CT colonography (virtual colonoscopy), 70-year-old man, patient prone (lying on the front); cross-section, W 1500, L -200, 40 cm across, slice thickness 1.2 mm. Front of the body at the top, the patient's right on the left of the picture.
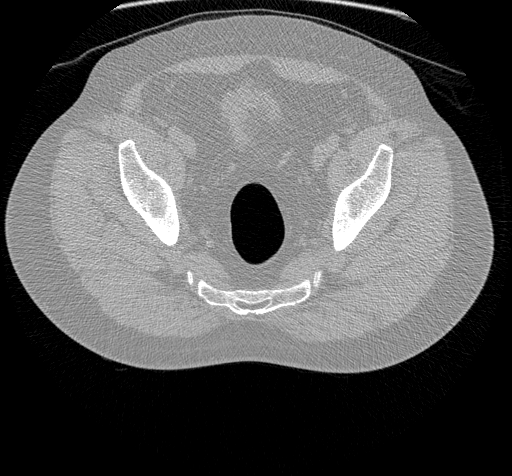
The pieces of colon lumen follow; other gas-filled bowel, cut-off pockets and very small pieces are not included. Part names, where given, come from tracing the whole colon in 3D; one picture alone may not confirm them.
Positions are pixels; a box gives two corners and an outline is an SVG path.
Level: about 9 cm below the iliac crests. Colon lumen: one piece.
Rectum near the sigmoid colon, near the midline, at x1=231 y1=184 x2=283 y2=263: 4.0 cm wide, filled with gas.